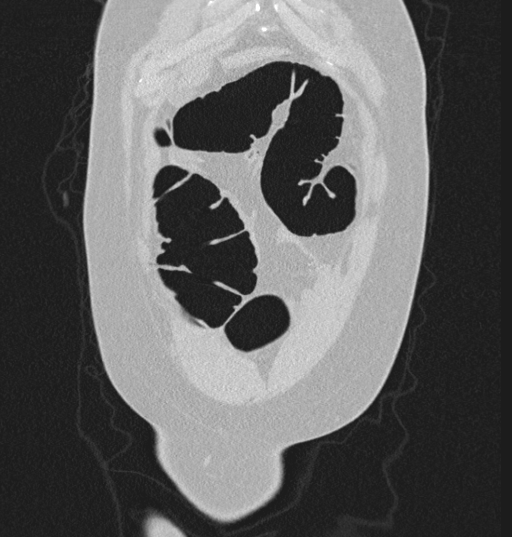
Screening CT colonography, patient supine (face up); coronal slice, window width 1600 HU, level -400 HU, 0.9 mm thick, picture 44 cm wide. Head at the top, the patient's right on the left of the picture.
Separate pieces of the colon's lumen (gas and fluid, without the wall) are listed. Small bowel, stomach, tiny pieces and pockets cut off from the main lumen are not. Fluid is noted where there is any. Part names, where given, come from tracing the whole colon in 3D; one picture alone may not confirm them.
Positions are pixels; a box gives two corners and an outline is an SVG path.
Colon lumen: 4 pieces.
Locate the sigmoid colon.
Near the midline, x1=225 y1=295 x2=288 y2=350, 3.9 cm wide.
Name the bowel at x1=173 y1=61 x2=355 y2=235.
Transverse colon near the hepatic flexure, 5.1 cm wide.
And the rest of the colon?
Stretch from the ascending colon to the cecum, on the patient's right, outline M167 166L187 173L163 195L197 174L218 190L220 197L208 207L217 208L226 198L242 222V229L213 238L209 245L247 232L253 247L256 264L251 272L256 278L249 293L219 280L212 281L240 296V301L232 305L233 311L216 327L190 314L159 272L163 269L192 273L183 263L157 262L166 250L162 243L172 240L159 231L156 217L155 204L163 195L153 196L156 176Z, 4.5 cm wide.
Hepatic flexure, on the patient's right, x1=155 y1=130 x2=169 y2=145, 1.0 cm wide.